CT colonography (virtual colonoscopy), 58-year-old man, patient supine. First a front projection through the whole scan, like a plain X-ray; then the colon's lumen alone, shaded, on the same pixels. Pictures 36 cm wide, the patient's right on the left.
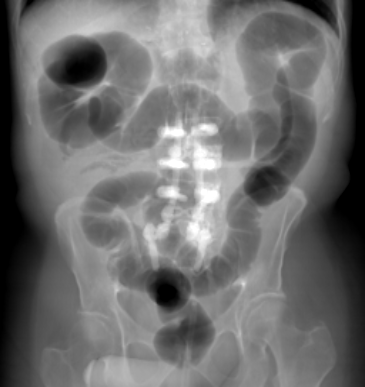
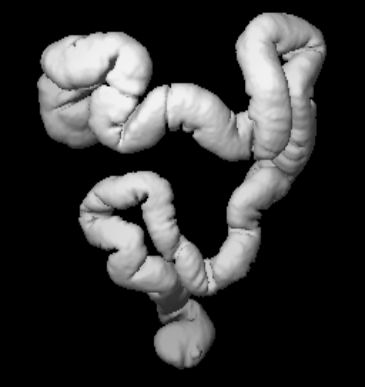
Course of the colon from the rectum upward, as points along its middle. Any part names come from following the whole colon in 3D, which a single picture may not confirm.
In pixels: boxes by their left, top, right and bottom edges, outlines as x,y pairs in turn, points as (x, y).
Rectum: (178, 359) -> (180, 336) -> (187, 312) -> (171, 306).
Rectosigmoid region: (171, 306) -> (170, 296) -> (169, 285).
Sigmoid colon: (169, 285) -> (152, 275) -> (124, 265) -> (123, 234) -> (97, 229) -> (102, 198) -> (128, 191) -> (160, 196) -> (164, 233) -> (188, 260) -> (209, 280) -> (236, 260) -> (241, 252).
Junction of the sigmoid and descending colon: (241, 252) -> (243, 219) -> (259, 190) -> (272, 182).
Descending colon: (272, 182) -> (258, 186) -> (275, 171) -> (295, 150) -> (302, 121) -> (296, 94) -> (306, 65) -> (310, 50).
Splenic flexure: (310, 50) -> (284, 33) -> (263, 33).
Transverse colon: (263, 33) -> (260, 66) -> (271, 103) -> (273, 138) -> (257, 133) -> (227, 140) -> (204, 112) -> (168, 105) -> (142, 131) -> (108, 132) -> (117, 98) -> (134, 63) -> (103, 52) -> (89, 66).
Hepatic flexure: (89, 66) -> (61, 63) -> (83, 60) -> (85, 65).
Ascending colon: (85, 65) -> (79, 75).
Upper cecum or lowest ascending colon: (79, 75) -> (58, 105).
Cecum: (58, 105) -> (89, 119) -> (97, 116).
Centerline length 177 cm. Lumen volume: 1,810 mL gas, 20 mL fluid. The lumen is widest in the hepatic flexure (4.0 cm). Above the top of the iliac crests, the splenic flexure rises 15 cm and the hepatic flexure 13 cm.